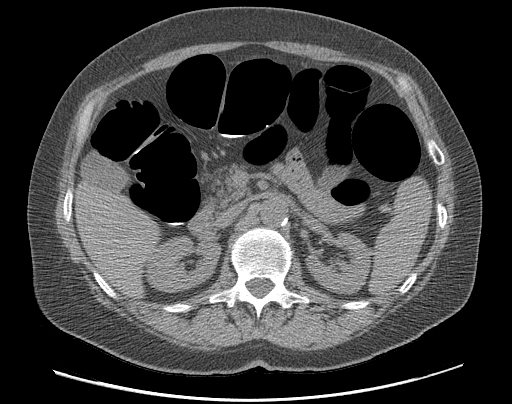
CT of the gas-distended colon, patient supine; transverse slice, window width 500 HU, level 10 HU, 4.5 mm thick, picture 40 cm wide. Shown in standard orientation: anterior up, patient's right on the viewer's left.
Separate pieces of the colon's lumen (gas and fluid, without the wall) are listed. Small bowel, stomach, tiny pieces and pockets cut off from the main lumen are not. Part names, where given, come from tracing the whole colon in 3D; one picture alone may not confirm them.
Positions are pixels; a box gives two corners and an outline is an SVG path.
Height: about 10 cm above the top of the iliac crests. The open lumen of the colon shows in 5 places.
Transverse colon running into the right colic (hepatic) flexure, on the patient's right, at outline M121 102H126L134 111L135 103L144 109L150 106L156 114L157 123L123 159L117 160L108 154H103L93 145L92 137L102 120L110 112L121 108L118 105Z: 3.3 cm wide, filled with gas. Right colic (hepatic) flexure, on the patient's right, at x1=131 y1=128 x2=198 y2=221: 4.0 cm wide, gas-filled, no fluid. Transverse colon, on the patient's right, at x1=167 y1=55 x2=224 y2=127: 4.1 cm wide, filled with gas. Transverse colon, near the midline, at x1=219 y1=60 x2=289 y2=137: 4.5 cm wide, gas only. Descending colon, on the patient's left, at x1=353 y1=105 x2=418 y2=180: 4.8 cm wide, no fluid.
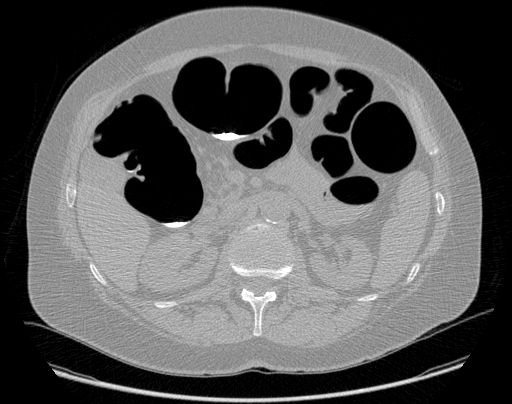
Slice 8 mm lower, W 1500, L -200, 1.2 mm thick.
The open lumen of the colon shows in 3 places.
Transverse colon running into the right colic (hepatic) flexure, on the patient's right, at outline M139 95L151 97L161 106L171 125L184 137L195 162L201 204L182 226H166L165 221L140 211L127 200L128 180H145L143 174L137 173L142 167L140 163L131 169L124 164L133 149L107 156L94 147L102 138L96 128L122 102L131 104Z: 4.7 cm wide, a little fluid, tagged (1470 HU), up to 5 mm deep, fluid at x1=164 y1=221 x2=186 y2=227. Transverse colon, on the patient's right, at x1=173 y1=58 x2=281 y2=139: 4.1 cm wide, under 5% fluid, contrast-tagged, about 3070 HU, up to 8 mm deep, fluid at x1=215 y1=130 x2=241 y2=139. Descending colon, on the patient's left, at x1=352 y1=102 x2=415 y2=172: 4.7 cm wide, gas-filled, no fluid.
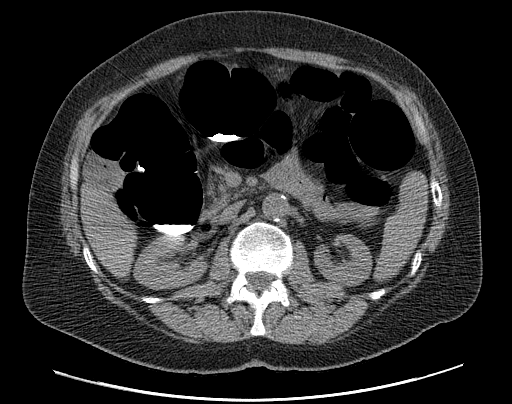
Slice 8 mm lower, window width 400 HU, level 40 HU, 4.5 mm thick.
The open lumen of the colon shows in 4 places.
Transverse colon running into the right colic (hepatic) flexure, on the patient's right, at outline M141 95L164 104L188 142L180 154L192 153L195 159V169L187 173L198 179L201 202L190 228L184 232L168 233L156 228L126 190L128 175H143L146 171L138 158L126 170L121 165L127 153L125 148L117 158H111L92 145L96 131L111 125L122 105Z: 4.7 cm wide, 5% of it is fluid, contrast-tagged, about 1700 HU, up to 10 mm deep, fluid at x1=154 y1=221 x2=191 y2=233. Ascending colon near the right colic (hepatic) flexure, on the patient's right, at x1=120 y1=194 x2=133 y2=214: 0.6 cm wide, filled with gas. Transverse colon, on the patient's right, at x1=181 y1=62 x2=273 y2=141: 4.5 cm wide, a little fluid, tagged (3070 HU), up to 7 mm deep, fluid at x1=211 y1=133 x2=236 y2=141. Descending colon, on the patient's left, at x1=349 y1=101 x2=413 y2=169: 4.6 cm wide, filled with gas.